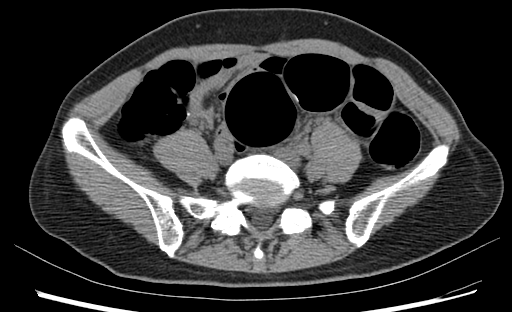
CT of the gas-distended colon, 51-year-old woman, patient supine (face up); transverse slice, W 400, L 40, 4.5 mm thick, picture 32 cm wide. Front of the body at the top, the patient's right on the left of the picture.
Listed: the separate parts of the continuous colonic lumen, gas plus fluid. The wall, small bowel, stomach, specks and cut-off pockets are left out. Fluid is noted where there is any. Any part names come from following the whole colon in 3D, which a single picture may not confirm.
Positions are pixels; a box gives two corners and an outline is an SVG path.
The slice lies about 2 cm below the top of the iliac crests. 8 separate pieces of colon lumen.
Ascending colon, on the patient's right, at x1=122 y1=121 x2=135 y2=137: 0.5 cm wide. Ascending colon, on the patient's right, at outline M153 71H156L162 79L168 90L165 92L174 99V104L184 112V117L181 118L170 109L166 110L163 117L178 125L175 129L163 133L152 132L142 126L132 115L124 112V107L131 101L142 84L145 92L154 91L145 79Z: 2.0 cm wide. Ascending colon near the cecum, on the patient's right, at x1=162 y1=61 x2=194 y2=93: 1.6 cm wide. Sigmoid colon, near the midline, at x1=226 y1=73 x2=294 y2=145: 4.0 cm wide. Sigmoid colon, on the patient's left, at x1=286 y1=55 x2=348 y2=110: 3.3 cm wide. Sigmoid-descending junction, on the patient's left, at outline M350 103L360 113L372 119V121L360 131L354 130L346 122L344 118L343 110Z: 1.1 cm wide. Sigmoid colon, on the patient's left, at x1=354 y1=67 x2=391 y2=108: 1.9 cm wide. Sigmoid-descending junction, on the patient's left, at x1=371 y1=117 x2=418 y2=164: 2.5 cm wide.
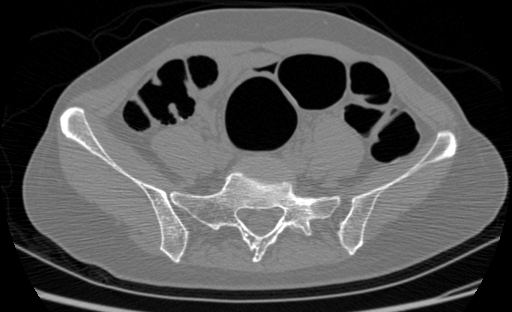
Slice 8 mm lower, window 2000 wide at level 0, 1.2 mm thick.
The open lumen of the colon shows in 8 places.
Ascending colon, on the patient's right, at x1=124 y1=101 x2=148 y2=130: 1.1 cm wide. Ascending colon near the cecum, on the patient's right, at outline M173 60L182 61L185 74L182 82L187 96L193 100L194 104L191 114L184 118L179 113L177 105L173 101L169 102L166 107L174 122L171 123L168 120L166 124L153 116L139 91L149 81L155 86H160L162 81L158 76V71Z: 1.5 cm wide. Cecum-ascending junction, on the patient's right, at x1=188 y1=56 x2=217 y2=87: 1.6 cm wide. Sigmoid colon, near the midline, at x1=226 y1=77 x2=296 y2=149: 4.1 cm wide. Sigmoid colon, on the patient's left, at x1=278 y1=55 x2=345 y2=108: 3.3 cm wide. Sigmoid-descending junction, on the patient's left, at outline M350 105L359 106L364 109L376 110L381 114L366 132H359L345 119V112L347 110L345 108Z: 1.4 cm wide. Sigmoid colon, on the patient's left, at x1=351 y1=62 x2=390 y2=103: 1.8 cm wide. Sigmoid-descending junction, on the patient's left, at outline M402 113L409 116L418 134L415 145L410 151L388 161L376 159L372 154V147L380 141L379 133Z: 2.1 cm wide.
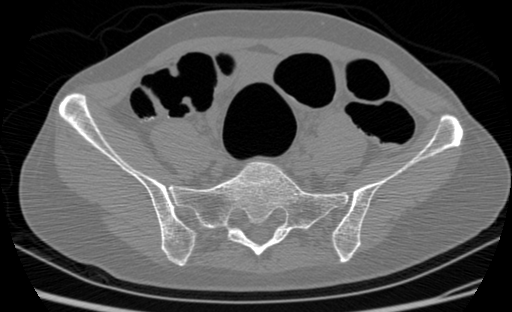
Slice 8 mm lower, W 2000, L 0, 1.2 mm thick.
7 separate pieces of colon lumen.
Ascending colon, on the patient's right, at outline M138 88L150 101L154 114L143 115L142 117H140L133 108L130 100L131 95L133 91Z: 1.1 cm wide. Cecum-ascending junction, on the patient's right, at outline M189 53H201L211 59L215 74L212 98L208 107L198 110L192 98L184 95L179 104L185 105L188 111L181 116H172L152 88L142 83V79L164 69H167L172 77L179 76L178 63Z: 2.2 cm wide. Cecum, near the midline, at x1=217 y1=55 x2=232 y2=73: 0.8 cm wide. Sigmoid colon near the rectum, near the midline, at x1=223 y1=83 x2=295 y2=158: 4.1 cm wide. Sigmoid colon, on the patient's left, at x1=274 y1=54 x2=334 y2=107: 3.0 cm wide. Sigmoid-descending junction, on the patient's left, at x1=345 y1=102 x2=413 y2=143: 2.4 cm wide. Sigmoid colon, on the patient's left, at x1=347 y1=60 x2=388 y2=99: 2.2 cm wide.